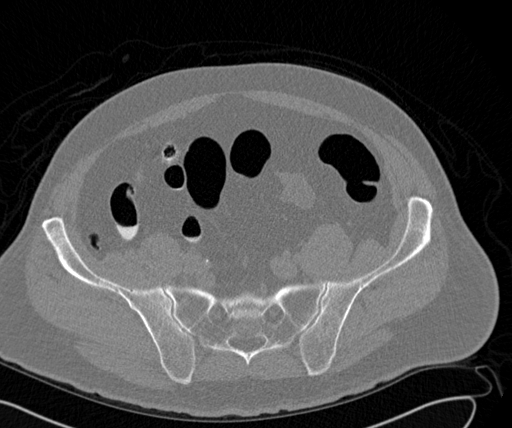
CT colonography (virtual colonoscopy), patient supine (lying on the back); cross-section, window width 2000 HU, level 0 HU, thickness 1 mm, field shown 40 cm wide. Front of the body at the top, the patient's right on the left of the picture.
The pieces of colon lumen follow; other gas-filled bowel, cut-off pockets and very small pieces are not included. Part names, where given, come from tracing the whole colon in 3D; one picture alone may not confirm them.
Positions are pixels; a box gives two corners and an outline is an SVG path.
Level: about 6 cm below the top of the iliac crests. Colon lumen: 3 pieces.
1. Sigmoid colon, on the patient's right: x1=184 y1=137 x2=225 y2=207; 3.1 cm wide; filled with gas.
2. Sigmoid colon, near the midline: x1=230 y1=130 x2=270 y2=176; 2.8 cm wide; filled with gas.
3. Sigmoid colon, on the patient's left: outline M332 135L351 136L373 157L378 167V179L361 181L364 185L376 189L369 200L354 199L347 191L348 182L339 171L321 159L319 149Z; 2.8 cm wide; no fluid.